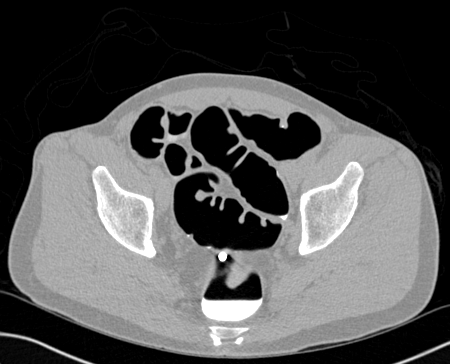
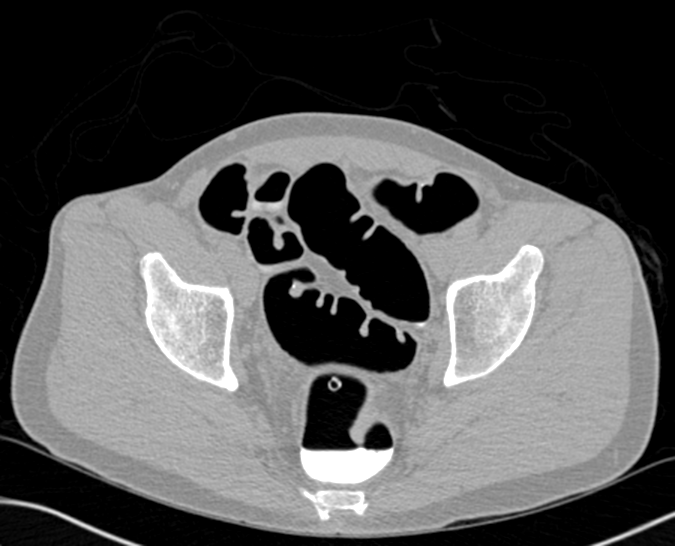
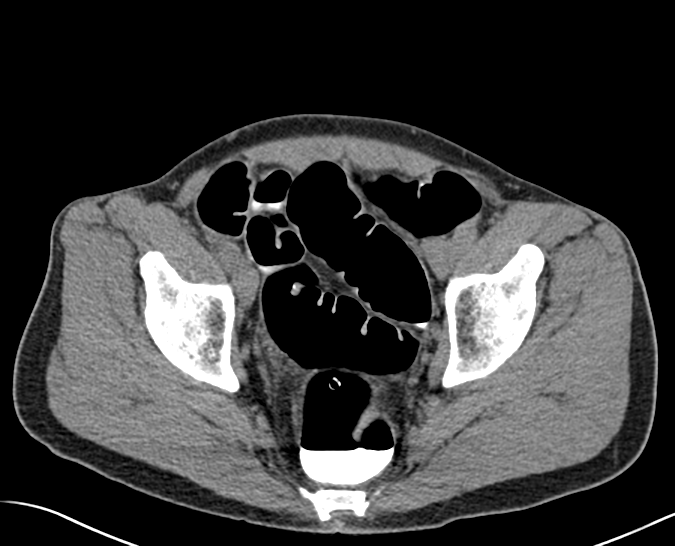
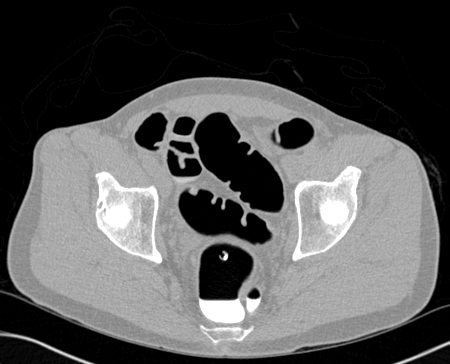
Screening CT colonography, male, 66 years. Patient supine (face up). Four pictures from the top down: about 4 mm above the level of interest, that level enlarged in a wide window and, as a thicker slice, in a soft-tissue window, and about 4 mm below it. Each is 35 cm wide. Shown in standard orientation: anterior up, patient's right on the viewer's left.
The slice lies about 12 cm below the top of the iliac crests.
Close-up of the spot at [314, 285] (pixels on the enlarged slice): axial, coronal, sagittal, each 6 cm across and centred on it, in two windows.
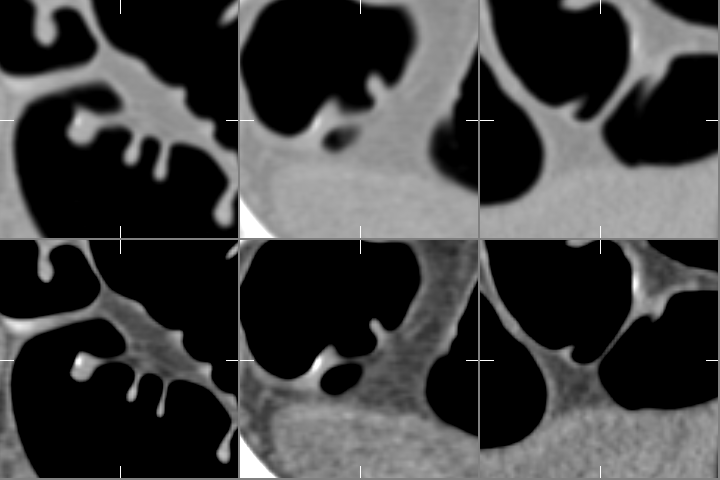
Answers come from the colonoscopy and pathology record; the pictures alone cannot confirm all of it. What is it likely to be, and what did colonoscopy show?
No polyp was recorded on CT colonography or optical colonoscopy, so a look-alike is likely.